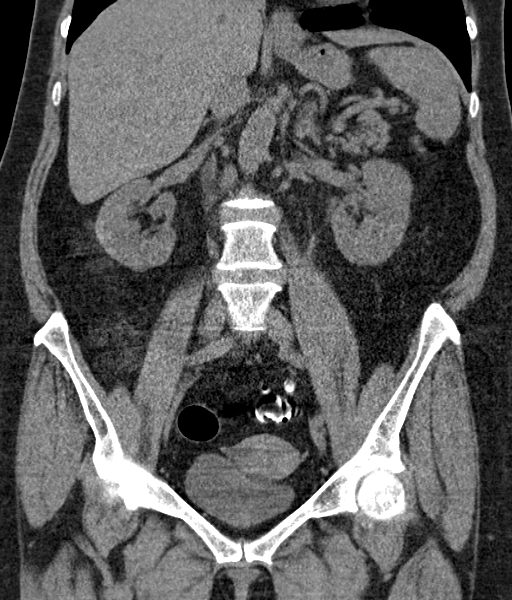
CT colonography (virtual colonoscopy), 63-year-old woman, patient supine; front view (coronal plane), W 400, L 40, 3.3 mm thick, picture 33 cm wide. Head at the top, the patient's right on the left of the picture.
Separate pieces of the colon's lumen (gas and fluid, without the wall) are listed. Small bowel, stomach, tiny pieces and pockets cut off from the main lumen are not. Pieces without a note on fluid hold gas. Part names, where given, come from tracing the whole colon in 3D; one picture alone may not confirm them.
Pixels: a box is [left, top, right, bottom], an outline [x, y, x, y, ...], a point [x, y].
2 separate pieces of colon lumen.
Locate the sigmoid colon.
On the patient's right, [179, 407, 215, 438], 1.9 cm wide; near the midline, [256, 401, 294, 419], 1.3 cm wide, both gas and fluid.